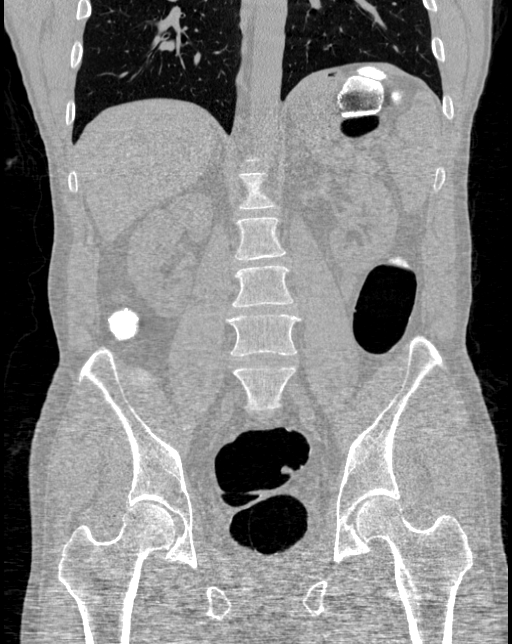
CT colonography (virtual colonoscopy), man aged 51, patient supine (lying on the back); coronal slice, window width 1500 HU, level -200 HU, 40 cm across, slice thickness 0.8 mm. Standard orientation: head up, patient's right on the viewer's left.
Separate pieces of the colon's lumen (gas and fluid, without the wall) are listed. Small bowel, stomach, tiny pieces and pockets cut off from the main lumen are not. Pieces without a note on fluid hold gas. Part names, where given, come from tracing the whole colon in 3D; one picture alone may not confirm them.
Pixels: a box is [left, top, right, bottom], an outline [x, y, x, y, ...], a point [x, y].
The open lumen of the colon shows in 5 places.
Ascending colon, on the patient's right, at [108, 308, 138, 339]: 2.2 cm wide, fluid-filled, almost no gas, tagged bright, near 1510 HU. Sigmoid colon near the rectum, across the midline, at [215, 428, 308, 505]: 4.3 cm wide. Rectum, near the midline, at [230, 496, 306, 553]: 3.9 cm wide. Descending colon running into the left colic (splenic) flexure, on the patient's left, at [337, 68, 385, 136]: 3.1 cm wide, part gas, part fluid. Descending colon, on the patient's left, at [353, 265, 415, 352]: 4.2 cm wide, gas, with bright residue at its wall.